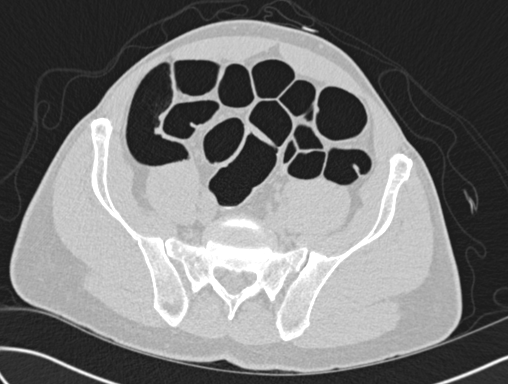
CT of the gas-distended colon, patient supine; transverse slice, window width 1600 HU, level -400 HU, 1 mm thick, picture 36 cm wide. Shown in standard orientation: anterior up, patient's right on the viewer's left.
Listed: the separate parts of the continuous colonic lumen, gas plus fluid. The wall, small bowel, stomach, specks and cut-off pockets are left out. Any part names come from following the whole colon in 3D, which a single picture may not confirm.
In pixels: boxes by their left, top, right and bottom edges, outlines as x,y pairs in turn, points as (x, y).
The slice lies about 5 cm below the iliac crests. The open lumen of the colon shows in 3 places.
Sigmoid colon, near the midline, at outline (250,134,276,149,274,165,259,183,251,187,241,201,231,205,220,204,209,187,210,181,220,169,227,167,239,155): 2.6 cm wide, gas-filled, no fluid. Sigmoid colon, near the midline, at outline (262,101,275,101,289,117,291,123,290,130,279,145,250,120,252,111,256,105): 2.1 cm wide, filled with gas. Junction of the sigmoid and descending colon, on the patient's left, at (l=317, t=87, r=366, b=139): 3.1 cm wide, gas-filled, no fluid.